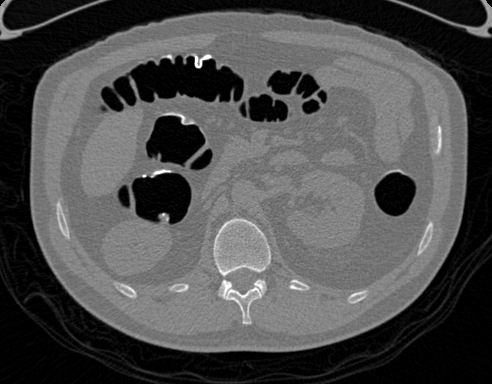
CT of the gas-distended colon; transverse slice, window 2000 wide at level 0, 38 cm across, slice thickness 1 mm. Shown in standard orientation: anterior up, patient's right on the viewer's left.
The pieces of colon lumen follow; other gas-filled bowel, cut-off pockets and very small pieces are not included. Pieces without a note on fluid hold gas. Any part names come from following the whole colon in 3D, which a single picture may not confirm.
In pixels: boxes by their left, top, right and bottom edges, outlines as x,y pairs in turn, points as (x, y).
Patient prone (lying on the front): fluid settles along the anterior wall.
Level: about 10 cm above the iliac crests. Colon lumen: 8 pieces.
Transverse colon, on the patient's right, at outline (106,87,111,90,122,105,122,108,120,110,113,109,104,100,102,96,102,90): 1.0 cm wide. Transverse colon, on the patient's right, at outline (121,77,126,77,128,80,128,84,135,98,133,104,129,104,115,89,114,82): 1.1 cm wide. Ascending colon near the right colic (hepatic) flexure, on the patient's right, at (l=119, t=186, r=128, b=206): 0.7 cm wide. Transverse colon, on the patient's right, at (l=130, t=55, r=242, b=101): 2.9 cm wide, about 5% fluid, tagged bright, near 1220 HU, up to 11 mm deep, fluid at (l=163, t=55, r=172, b=60) and (l=194, t=55, r=211, b=68). Ascending colon near the right colic (hepatic) flexure, on the patient's right, at (l=132, t=170, r=190, b=223): 3.3 cm wide, 5% of it is fluid, tagged bright, near 630 HU, up to 7 mm deep, fluid at (l=141, t=170, r=167, b=178). Transverse colon near the right colic (hepatic) flexure, on the patient's right, at (l=147, t=112, r=204, b=164): 3.5 cm wide, fluid fills about 10%, contrast-tagged, about 490 HU, fluid at (l=162, t=112, r=194, b=125). Transverse colon near the right colic (hepatic) flexure, on the patient's right, at (l=191, t=150, r=211, b=169): 0.8 cm wide. Descending colon, on the patient's left, at (l=375, t=173, r=414, b=215): 2.8 cm wide, gas-filled; some tagged residue lies along the wall.
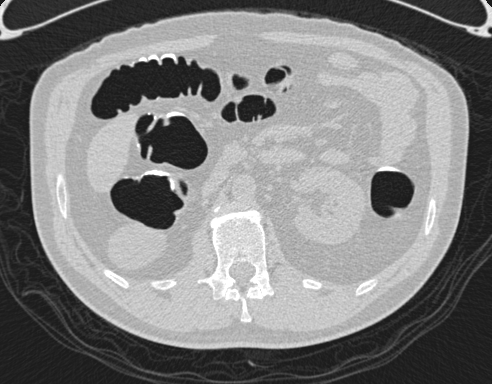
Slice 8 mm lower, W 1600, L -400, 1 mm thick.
4 separate pieces of colon lumen.
Transverse colon, on the patient's right, at outline (165,54,175,56,175,65,182,57,187,66,193,61,200,69,214,73,219,84,215,98,208,100,202,95,201,81,195,94,189,85,186,94,180,91,173,97,148,98,141,94,136,104,129,103,124,111,117,108,111,117,103,118,93,113,93,98,113,70,118,71,123,65,133,68,139,58): 3.1 cm wide, about 5% fluid, contrast-tagged, about 720 HU, fluid at (l=138, t=54, r=175, b=62). Ascending colon near the right colic (hepatic) flexure, on the patient's right, at (l=111, t=170, r=182, b=228): 3.5 cm wide, 5% of it is fluid, tagged (1260 HU), up to 5 mm deep, fluid at (l=145, t=170, r=167, b=176). Transverse colon near the right colic (hepatic) flexure, on the patient's right, at (l=136, t=112, r=206, b=168): 3.3 cm wide, a little fluid, contrast-tagged, about 720 HU, up to 5 mm deep, fluid at (l=163, t=112, r=183, b=117). Descending colon, on the patient's left, at (l=371, t=172, r=413, b=216): 2.6 cm wide, gas-filled; some tagged residue lies along the wall.
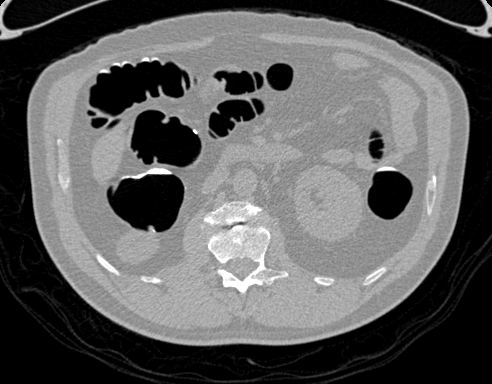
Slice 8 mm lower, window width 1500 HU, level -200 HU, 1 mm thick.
The open lumen of the colon shows in 5 places.
Transverse colon, on the patient's right, at outline (143,58,155,58,161,66,172,63,187,74,189,86,186,86,182,74,182,95,168,95,158,84,157,96,152,96,146,89,144,100,133,101,117,114,91,105,91,88,97,83,99,74,110,74,114,66,122,68,129,64,134,68): 3.0 cm wide, under 5% fluid, tagged bright, near 540 HU, up to 4 mm deep, fluid at (l=142, t=58, r=156, b=62). Transverse colon, on the patient's right, at (l=92, t=118, r=106, b=127): 0.7 cm wide. Ascending colon near the right colic (hepatic) flexure, on the patient's right, at (l=108, t=168, r=183, b=231): 4.2 cm wide, about 5% fluid, tagged (1320 HU), fluid at (l=128, t=168, r=169, b=179). Transverse colon, on the patient's right, at (l=131, t=110, r=200, b=166): 3.2 cm wide. Descending colon, on the patient's left, at (l=368, t=171, r=411, b=218): 3.0 cm wide, gas-filled; some tagged residue lies along the wall.